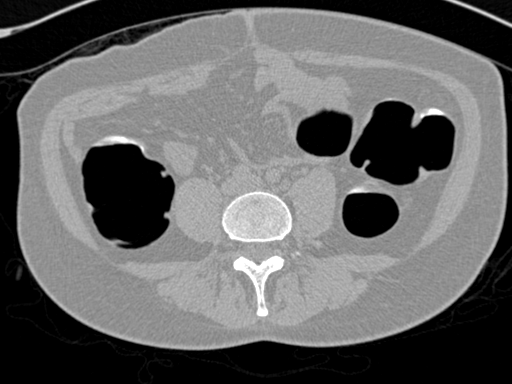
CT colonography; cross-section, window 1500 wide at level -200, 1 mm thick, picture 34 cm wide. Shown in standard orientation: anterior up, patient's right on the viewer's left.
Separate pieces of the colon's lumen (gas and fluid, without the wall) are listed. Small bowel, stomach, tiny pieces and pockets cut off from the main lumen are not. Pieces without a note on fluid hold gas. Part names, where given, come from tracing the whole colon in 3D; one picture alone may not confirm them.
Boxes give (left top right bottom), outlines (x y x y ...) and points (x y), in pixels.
Patient prone (lying on the front): fluid settles along the anterior wall.
Height: about 1 cm above the top of the iliac crests. 4 separate pieces of colon lumen.
| Part | Side | Place | Width | Content |
| --- | --- | --- | --- | --- |
| ascending colon | on the patient's right | (83 136 173 247) | 4.9 cm | 5% of it is fluid, tagged bright, near 370 HU, up to 7 mm deep, fluid at (94 136 138 146) |
| sigmoid colon | on the patient's left | (297 111 351 155) | 2.9 cm | gas |
| descending colon | on the patient's left | (343 193 397 236) | 2.9 cm | gas-filled; some tagged residue lies along the wall |
| transverse colon | on the patient's left | (351 102 453 184) | 3.6 cm | a little fluid, tagged (650 HU), up to 7 mm deep, fluid at (421 109 444 119) |